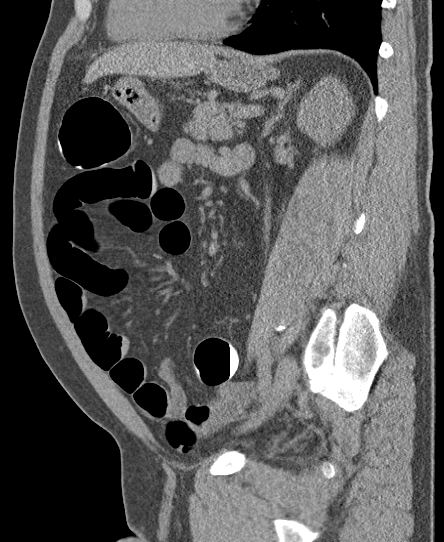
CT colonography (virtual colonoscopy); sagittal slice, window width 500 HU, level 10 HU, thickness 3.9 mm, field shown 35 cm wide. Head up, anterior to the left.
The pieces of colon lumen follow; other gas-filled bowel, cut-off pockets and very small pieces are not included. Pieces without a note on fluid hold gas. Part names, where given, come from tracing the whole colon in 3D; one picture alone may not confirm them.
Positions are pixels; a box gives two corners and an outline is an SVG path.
Patient supine (lying on the back): fluid settles along the posterior wall.
The plane lies 4 cm left of the midline. 2 separate pieces of colon lumen.
1. Transverse colon: x1=59 y1=98 x2=129 y2=166; 4.9 cm wide; gas-filled; some tagged residue lies along the wall.
2. Sigmoid colon: x1=195 y1=339 x2=237 y2=383; 3.0 cm wide; fluid fills about 15%, tagged bright, near 1000 HU, up to 7 mm deep, fluid at x1=229 y1=345 x2=237 y2=375.